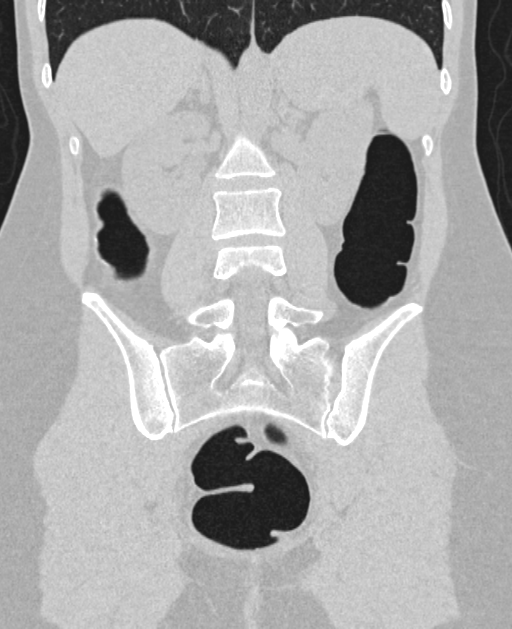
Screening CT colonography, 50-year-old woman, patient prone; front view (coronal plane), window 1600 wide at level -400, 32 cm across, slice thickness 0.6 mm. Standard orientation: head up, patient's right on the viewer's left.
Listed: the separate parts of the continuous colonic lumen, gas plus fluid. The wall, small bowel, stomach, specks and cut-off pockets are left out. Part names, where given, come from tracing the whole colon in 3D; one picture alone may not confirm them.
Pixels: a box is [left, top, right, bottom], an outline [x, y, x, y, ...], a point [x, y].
3 separate pieces of colon lumen.
1. Ascending colon near the hepatic flexure, on the patient's right: outline [110, 193, 120, 199, 126, 215, 141, 233, 147, 248, 143, 268, 137, 275, 122, 276, 122, 272, 117, 271, 99, 250, 98, 233, 105, 224, 98, 208]; 2.7 cm wide; gas only.
2. Rectum near the sigmoid colon, near the midline: [192, 426, 309, 549]; 3.5 cm wide; gas only.
3. Descending colon, on the patient's left: [335, 135, 416, 307]; 3.9 cm wide; filled with gas.